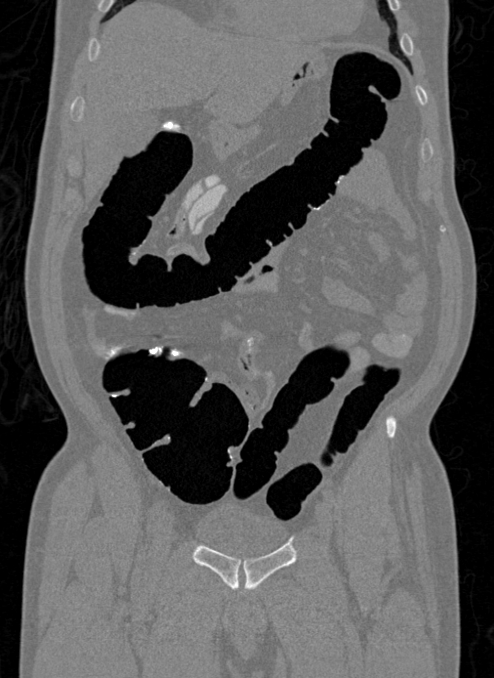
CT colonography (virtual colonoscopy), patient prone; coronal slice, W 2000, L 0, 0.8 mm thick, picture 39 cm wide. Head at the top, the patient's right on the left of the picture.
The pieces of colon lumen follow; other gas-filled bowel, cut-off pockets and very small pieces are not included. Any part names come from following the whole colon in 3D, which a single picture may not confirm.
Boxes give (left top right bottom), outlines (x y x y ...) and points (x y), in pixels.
7 separate pieces of colon lumen.
Transverse colon, across the midline, at outline (362 52 388 63 399 78 398 93 390 98 367 86 384 103 379 136 338 175 333 194 317 206 306 204 310 210 301 226 288 221 290 235 284 233 275 245 264 241 267 253 249 260 229 290 218 286 206 297 167 306 137 301 135 307 105 302 91 290 83 230 104 205 104 192 125 158 145 152 160 132 188 138 191 164 156 212 146 215 150 226 141 242 129 247 127 261 134 266 145 255 156 256 170 272 183 254 204 266 211 260 206 239 240 198 311 150 320 133 329 136 328 121 340 121 330 110 336 63): 4.2 cm wide, gas-filled; some tagged residue lies along the wall. Cecum near the ascending colon, on the patient's right, at outline (142 349 154 357 167 349 164 356 168 361 184 358 203 369 203 381 189 400 189 408 198 404 213 383 224 385 238 399 247 418 247 429 238 445 226 449 229 460 225 465 232 470 228 488 219 498 192 503 174 494 171 486 148 468 143 457 156 447 167 446 172 439 170 433 137 449 126 430 133 429 135 422 124 424 113 406 110 397 127 396 131 390 128 386 108 391 103 383 105 366 120 355): 5.0 cm wide, gas-filled; some tagged residue lies along the wall. Ascending colon, on the patient's right, at outline (119 342 146 344 131 351 120 351 117 353 111 353 110 350): 0.7 cm wide, both gas and fluid. Transverse colon near the hepatic flexure, on the patient's right, at (162 121 180 127): 0.6 cm wide, fluid-filled, almost no gas, contrast-tagged, about 930 HU. Sigmoid colon, on the patient's left, at outline (326 347 346 353 347 367 339 377 329 378 333 383 330 391 313 403 306 403 286 430 284 446 273 452 275 467 268 480 250 495 239 498 234 491 236 466 243 460 240 454 248 437 256 428 264 427 262 421 279 391 305 356): 3.0 cm wide, gas only. Sigmoid colon, on the patient's left, at outline (306 464 312 464 317 468 321 474 320 480 300 501 297 513 287 519 278 517 267 503 270 486 293 469): 2.6 cm wide, gas-filled, no fluid. Sigmoid colon near the descending colon, on the patient's left, at outline (372 366 382 368 385 372 397 370 397 381 383 394 365 425 356 430 355 437 346 450 335 450 334 454 329 452 328 446 334 425 345 398 366 382 364 377 368 368): 2.4 cm wide, gas only.